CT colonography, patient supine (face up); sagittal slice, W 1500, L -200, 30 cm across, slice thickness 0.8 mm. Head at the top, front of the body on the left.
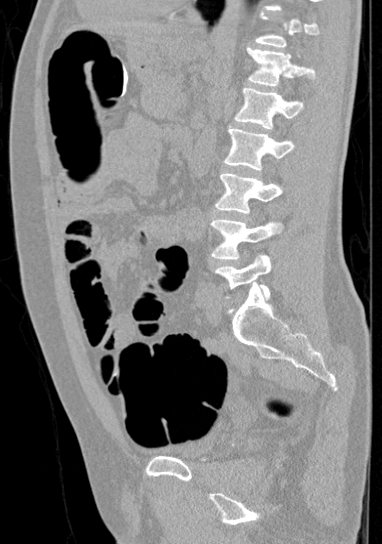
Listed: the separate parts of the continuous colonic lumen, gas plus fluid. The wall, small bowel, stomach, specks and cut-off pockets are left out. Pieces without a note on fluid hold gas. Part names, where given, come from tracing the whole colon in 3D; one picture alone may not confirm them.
Boxes give (left top right bottom), outlines (x y x y ...) and points (x y), in pixels.
The plane lies 2 cm left of the midline. The open lumen of the colon shows in 7 places.
Colon at outline (81 31 94 33 105 41 110 55 125 67 127 81 124 93 107 97 114 103 105 107 94 87 95 60 83 62 84 84 100 144 96 168 83 180 77 180 64 167 56 146 48 75 54 52 71 34): 3.5 cm wide, under 5% fluid, contrast-tagged, about 780 HU, up to 6 mm deep, fluid at (120 73 127 95). Colon at (101 355 112 382): 0.9 cm wide. Colon at (108 334 226 447): 5.3 cm wide. Colon at (133 293 162 320): 1.8 cm wide. Colon at (139 324 157 335): 0.8 cm wide. Colon at (156 246 187 290): 1.8 cm wide. Colon at (271 403 287 414): 0.7 cm wide.